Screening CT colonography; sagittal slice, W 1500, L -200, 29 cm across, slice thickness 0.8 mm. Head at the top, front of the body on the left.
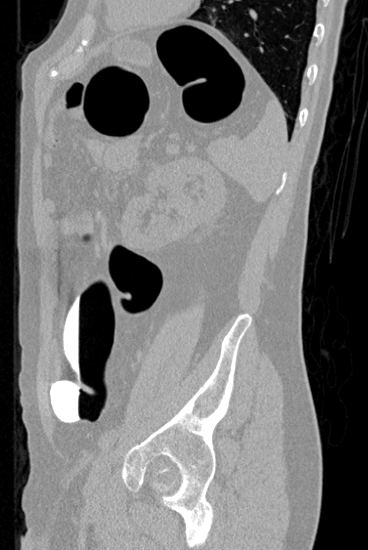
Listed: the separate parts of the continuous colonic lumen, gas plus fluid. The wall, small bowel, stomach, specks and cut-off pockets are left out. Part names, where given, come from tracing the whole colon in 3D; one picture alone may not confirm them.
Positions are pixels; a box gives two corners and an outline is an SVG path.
The fluid lies against the anterior wall of the bowel, so the patient is prone (face down).
The plane lies 7 cm left of the midline. The open lumen of the colon shows in 4 places.
Colonic loop at outline M97 283L107 288L114 323L102 373L103 405L94 420L60 419L51 405V388H79L90 396L97 393L83 381L55 384L76 379L64 351L65 323L77 298Z: 3.9 cm wide, about 35% fluid, tagged bright, near 910 HU, fluid at outline M78 297H80L79 369L81 377L79 378L82 381L79 384H55L58 381H74L77 376L65 355L63 334L68 312Z and x1=50 y1=388 x2=81 y2=419. Colonic loop at x1=84 y1=67 x2=148 y2=135: 4.8 cm wide, gas-filled, no fluid. Colonic loop at x1=109 y1=246 x2=161 y2=311: 3.0 cm wide, no fluid. Colonic loop at outline M181 26L193 27L211 37L236 62L243 76L237 107L217 120H197L184 107L183 91L207 79L198 77L180 85L158 55L159 37Z: 4.1 cm wide, gas-filled, no fluid.